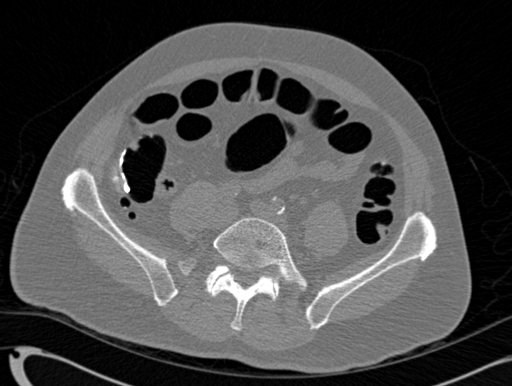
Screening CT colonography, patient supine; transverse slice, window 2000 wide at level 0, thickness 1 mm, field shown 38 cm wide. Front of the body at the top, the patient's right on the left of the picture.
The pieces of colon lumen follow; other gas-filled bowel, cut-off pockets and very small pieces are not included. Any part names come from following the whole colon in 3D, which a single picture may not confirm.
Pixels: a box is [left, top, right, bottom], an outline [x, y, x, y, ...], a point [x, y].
Height: about 2 cm below the iliac crests. The open lumen of the colon shows in 4 places.
Cecum, on the patient's right, at [123, 136, 165, 201]: 2.5 cm wide, gas-filled; some tagged residue lies along the wall. Sigmoid colon, near the midline, at [226, 114, 285, 170]: 3.2 cm wide, gas-filled, no fluid. Junction of the sigmoid and descending colon, on the patient's left, at [357, 210, 391, 243]: 1.4 cm wide, no fluid. Junction of the sigmoid and descending colon, on the patient's left, at [364, 177, 394, 204]: 1.6 cm wide, no fluid.
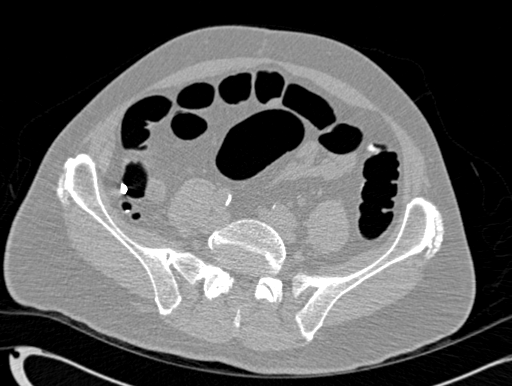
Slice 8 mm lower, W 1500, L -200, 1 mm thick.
3 separate pieces of colon lumen.
Cecum, on the patient's right, at [123, 164, 145, 197]: 1.6 cm wide, gas, with bright residue at its wall. Sigmoid colon, near the midline, at [216, 110, 303, 179]: 3.8 cm wide, no fluid. Junction of the sigmoid and descending colon, on the patient's left, at [359, 151, 398, 238]: 2.3 cm wide, gas-filled, no fluid.
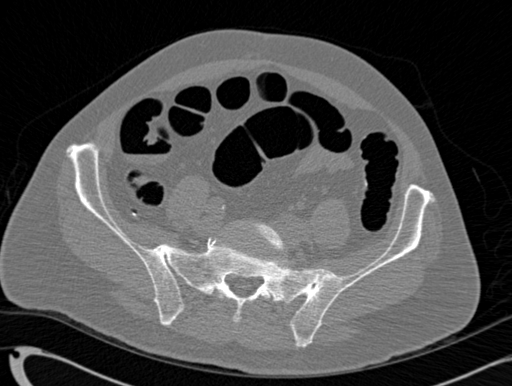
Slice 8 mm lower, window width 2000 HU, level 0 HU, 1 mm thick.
Colon lumen: 2 pieces.
Sigmoid colon, across the midline, at outline [276, 107, 288, 107, 304, 117, 310, 128, 310, 142, 289, 153, 268, 157, 249, 133, 260, 157, 261, 169, 242, 184, 230, 185, 221, 181, 213, 171, 221, 143, 237, 127, 245, 130, 245, 123, 252, 116]: 3.5 cm wide, filled with gas. Junction of the sigmoid and descending colon, on the patient's left, at [361, 133, 397, 230]: 2.1 cm wide, gas only.